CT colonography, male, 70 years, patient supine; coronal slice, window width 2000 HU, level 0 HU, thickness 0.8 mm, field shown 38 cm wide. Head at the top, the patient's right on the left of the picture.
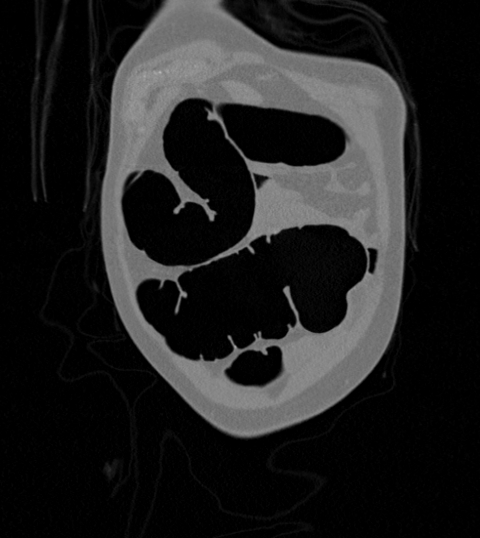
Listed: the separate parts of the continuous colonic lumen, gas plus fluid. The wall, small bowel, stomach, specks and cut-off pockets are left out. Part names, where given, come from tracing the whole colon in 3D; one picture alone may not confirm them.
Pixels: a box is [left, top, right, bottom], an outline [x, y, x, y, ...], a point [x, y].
4 separate pieces of colon lumen.
Colon, on the patient's right, at outline [187, 99, 209, 102, 211, 110, 203, 108, 206, 119, 219, 124, 223, 136, 242, 158, 252, 182, 254, 205, 249, 228, 233, 245, 197, 263, 164, 264, 131, 240, 122, 199, 130, 175, 136, 173, 129, 185, 149, 170, 163, 175, 172, 184, 179, 199, 173, 214, 190, 202, 201, 206, 209, 221, 215, 220, 217, 212, 210, 208, 210, 200, 192, 190, 165, 155, 165, 128, 175, 108]: 4.6 cm wide, gas only. Colon, across the midline, at outline [305, 225, 340, 227, 364, 250, 364, 273, 346, 291, 345, 314, 333, 327, 321, 332, 304, 327, 287, 284, 282, 292, 295, 322, 286, 324, 285, 334, 265, 338, 258, 330, 243, 347, 227, 334, 231, 352, 213, 360, 175, 352, 145, 318, 137, 297, 143, 282, 157, 280, 159, 289, 174, 282, 176, 315, 188, 295, 181, 275, 244, 248, 254, 254, 253, 241, 265, 236, 270, 244, 271, 236]: 6.3 cm wide, gas-filled, no fluid. Colon, on the patient's left, at [219, 105, 344, 165]: 4.2 cm wide, gas-filled, no fluid. Colon, near the midline, at [226, 346, 281, 384]: 2.6 cm wide, gas only.